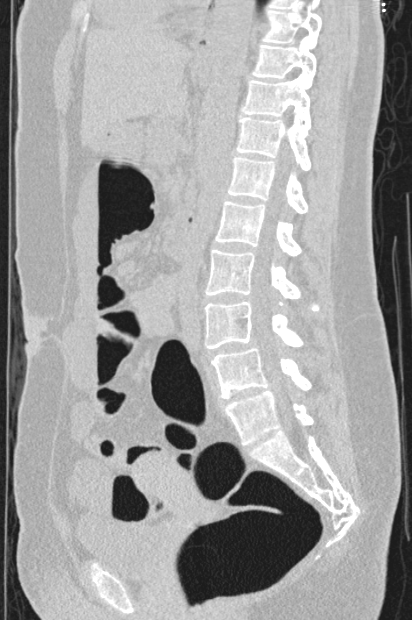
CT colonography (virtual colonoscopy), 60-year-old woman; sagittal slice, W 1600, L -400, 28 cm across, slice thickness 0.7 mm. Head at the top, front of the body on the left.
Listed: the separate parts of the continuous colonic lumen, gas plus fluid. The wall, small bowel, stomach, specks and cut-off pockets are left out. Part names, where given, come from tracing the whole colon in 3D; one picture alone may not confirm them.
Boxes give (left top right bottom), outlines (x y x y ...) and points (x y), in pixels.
Position: prone (face down), as the fluid layers on the front side.
The plane lies in the midline. Colon lumen: 7 pieces.
Colonic loop at outline (101 164 114 169 129 166 149 181 153 200 148 207 153 217 148 226 122 234 119 239 115 237 110 243 110 263 102 268 100 276 112 278 123 296 96 314 83 315 75 304 80 287 73 225 79 212 80 185 88 172): 4.6 cm wide, fluid fills about 40%, not tagged, about 30 HU, up to 19 mm deep, fluid at (73 166 100 315). Colonic loop at outline (99 336 109 341 121 341 128 348 130 347 127 354 116 365 114 374 103 383 93 381 88 376 87 366 82 358 83 352 90 344 96 342): 2.3 cm wide, fluid fills about 35%, untagged (30 HU), up to 12 mm deep, fluid at (82 342 99 381). Colonic loop at (96 476 147 520): 2.4 cm wide, fluid fills about 25%, untagged (40 HU), up to 12 mm deep, fluid at (96 482 113 512). Colonic loop at outline (122 312 130 312 133 314 134 319 139 328 138 335 133 335 129 332 121 331 115 326 112 321 103 317 104 315 109 313): 1.3 cm wide, gas-filled, no fluid. Colonic loop at (152 340 204 424): 3.4 cm wide, gas-filled, no fluid. Colonic loop at outline (255 471 279 479 314 509 321 526 319 538 266 588 217 595 190 604 178 562 185 542 195 530 241 512 283 514 275 506 229 502): 5.4 cm wide, no fluid. Colonic loop at (195 442 244 499): 3.1 cm wide, no fluid.